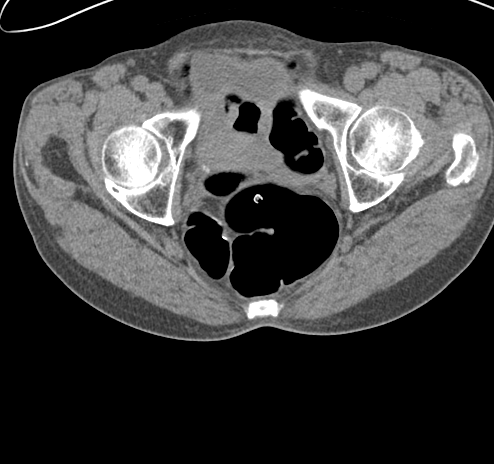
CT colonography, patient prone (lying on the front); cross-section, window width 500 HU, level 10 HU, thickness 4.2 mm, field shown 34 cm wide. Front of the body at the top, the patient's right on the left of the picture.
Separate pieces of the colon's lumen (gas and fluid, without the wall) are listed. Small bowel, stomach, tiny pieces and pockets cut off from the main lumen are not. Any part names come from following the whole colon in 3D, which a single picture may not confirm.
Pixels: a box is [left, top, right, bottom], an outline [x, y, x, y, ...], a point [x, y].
Height: about 13 cm below the iliac crests. 2 separate pieces of colon lumen.
1. Sigmoid colon, on the patient's right: [186, 215, 227, 276]; 2.2 cm wide; gas only.
2. Rectum near the sigmoid colon, near the midline: [228, 187, 337, 294]; 4.2 cm wide; gas only.